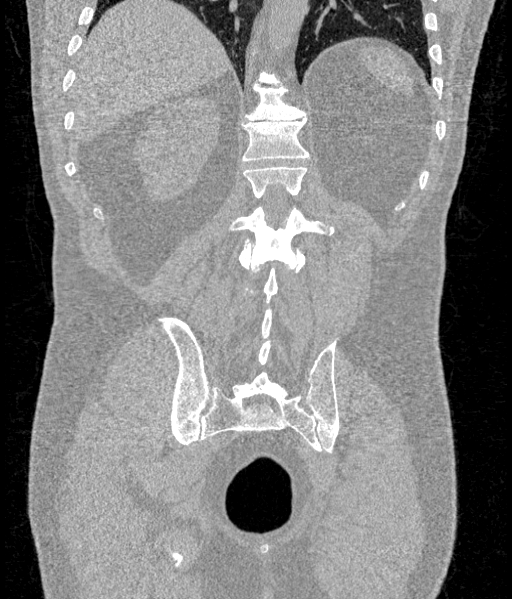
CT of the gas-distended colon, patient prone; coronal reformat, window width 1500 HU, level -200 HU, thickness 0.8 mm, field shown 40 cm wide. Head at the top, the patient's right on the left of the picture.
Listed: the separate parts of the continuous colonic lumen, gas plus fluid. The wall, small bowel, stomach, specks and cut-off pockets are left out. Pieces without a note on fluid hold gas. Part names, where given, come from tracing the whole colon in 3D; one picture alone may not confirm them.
Positions are pixels; a box gives two corners and an outline is an SVG path.
Colon lumen: one piece.
1. Rectum near the sigmoid colon, near the midline: x1=226 y1=458 x2=291 y2=532; 5.0 cm wide.